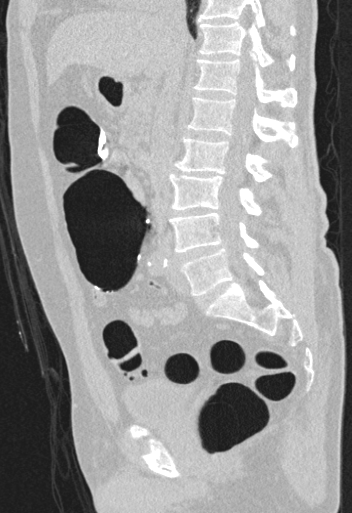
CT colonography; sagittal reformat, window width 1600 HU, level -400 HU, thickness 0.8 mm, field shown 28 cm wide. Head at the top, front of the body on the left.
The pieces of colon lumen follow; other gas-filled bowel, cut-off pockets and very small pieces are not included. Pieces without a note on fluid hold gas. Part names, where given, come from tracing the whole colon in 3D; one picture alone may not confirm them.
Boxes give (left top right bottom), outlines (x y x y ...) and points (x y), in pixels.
Patient supine (face up): fluid settles along the back wall.
The plane lies in the midline. Colon lumen: 9 pieces.
1. Transverse colon: (54 106 106 171); 3.5 cm wide; about 10% fluid, contrast-tagged, about 1960 HU, up to 9 mm deep, fluid at (96 130 106 158).
2. Cecum: (64 170 149 291); 5.9 cm wide; gas, with bright residue at its wall.
3. Sigmoid colon: (103 320 136 357); 2.2 cm wide.
4. Sigmoid colon: (121 354 140 371); 0.8 cm wide.
5. Sigmoid colon: (165 353 198 383); 2.3 cm wide.
6. Rectum: (199 383 268 452); 4.2 cm wide.
7. Sigmoid colon: (211 341 244 373); 2.5 cm wide.
8. Rectosigmoid region: (256 352 285 368); 1.2 cm wide.
9. Rectosigmoid region: (256 373 294 399); 1.9 cm wide.